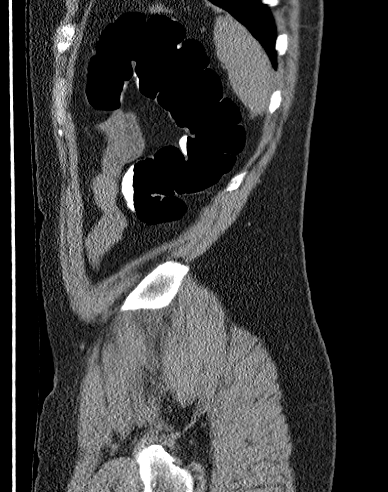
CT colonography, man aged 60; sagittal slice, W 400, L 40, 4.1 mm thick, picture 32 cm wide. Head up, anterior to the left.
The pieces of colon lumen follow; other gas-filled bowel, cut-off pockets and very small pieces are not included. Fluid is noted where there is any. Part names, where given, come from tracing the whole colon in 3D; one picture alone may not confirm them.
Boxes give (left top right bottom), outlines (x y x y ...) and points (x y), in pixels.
Patient prone: fluid settles along the front wall.
The plane lies 12 cm left of the midline. One piece of colon lumen.
| Part | Place | Width | Content |
| --- | --- | --- | --- |
| descending colon running into the left colic (splenic) flexure | outline (128 14 141 15 144 30 154 17 176 22 184 32 174 45 177 51 188 40 200 45 207 59 200 71 209 69 218 78 217 102 235 105 239 120 232 125 241 127 244 137 237 152 221 152 234 160 206 186 148 191 159 204 174 197 183 209 154 221 130 208 122 190 125 175 166 147 187 162 180 140 198 135 162 105 160 89 152 98 141 91 133 58 116 106 89 100 98 43 108 26 116 29 116 21) | 4.2 cm | under 5% fluid, tagged (690 HU), up to 11 mm deep, fluid at (180 137 188 152) and (122 167 135 210) |